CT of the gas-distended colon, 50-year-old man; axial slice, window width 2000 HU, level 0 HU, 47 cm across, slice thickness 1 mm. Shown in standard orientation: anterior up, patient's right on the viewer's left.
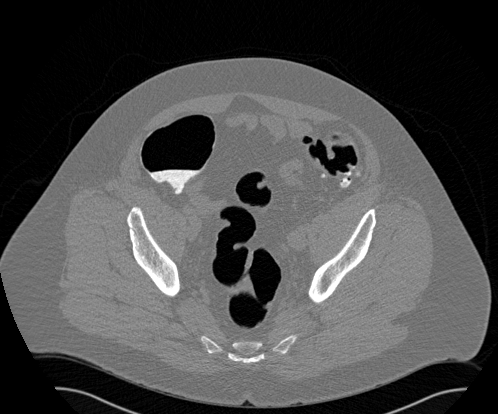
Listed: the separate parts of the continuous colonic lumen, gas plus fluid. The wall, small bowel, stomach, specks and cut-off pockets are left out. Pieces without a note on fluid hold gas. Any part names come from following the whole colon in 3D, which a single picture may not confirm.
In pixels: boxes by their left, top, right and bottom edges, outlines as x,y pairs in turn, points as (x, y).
The fluid lies against the back wall of the bowel, so the patient is supine (lying on the back).
The slice lies about 10 cm below the top of the iliac crests. Colon lumen: 5 pieces.
| Part | Side | Place | Width | Content |
| --- | --- | --- | --- | --- |
| loop of colon | on the patient's right | (l=142, t=115, r=214, b=193) | 5.3 cm | about 20% fluid, tagged (790 HU), fluid at (l=149, t=168, r=201, b=193) |
| loop of colon | near the midline | outline (228,207,244,209,252,217,255,228,245,241,237,241,232,245,234,251,242,247,247,250,247,253,239,278,233,283,226,284,216,277,213,263,217,256,219,233,231,225,227,218,221,217,221,212) | 2.8 cm | gas |
| loop of colon | near the midline | outline (258,249,270,255,279,268,280,278,272,298,261,306,266,310,262,319,253,326,248,326,234,320,230,312,230,301,240,294,259,301,249,272,254,252) | 2.7 cm | gas |
| loop of colon | near the midline | outline (256,172,262,175,261,180,256,182,256,188,260,190,266,187,270,192,270,196,266,203,252,205,249,202,243,201,236,189,237,184,244,176) | 1.8 cm | gas |
| loop of colon | on the patient's left | outline (318,140,325,147,326,158,328,160,332,160,336,155,332,148,333,147,344,148,351,146,356,158,355,163,352,164,349,161,344,165,348,169,347,170,341,171,336,169,334,174,331,173,325,167,325,165,321,163,320,159,317,156,312,155,310,152,310,146,315,146) | 1.5 cm | gas-filled; some tagged residue lies along the wall |